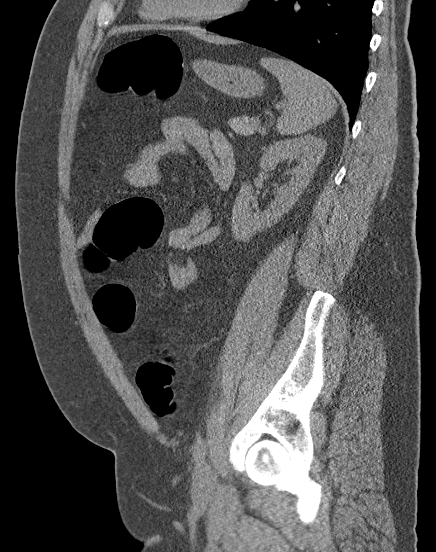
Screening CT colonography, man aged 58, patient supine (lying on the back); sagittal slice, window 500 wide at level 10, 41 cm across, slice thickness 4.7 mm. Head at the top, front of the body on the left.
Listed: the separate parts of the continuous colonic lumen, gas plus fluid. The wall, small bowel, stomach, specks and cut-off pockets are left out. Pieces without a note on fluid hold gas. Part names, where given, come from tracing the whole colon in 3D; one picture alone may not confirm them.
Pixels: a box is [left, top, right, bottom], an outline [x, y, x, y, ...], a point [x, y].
The plane lies 7 cm left of the midline. Colon lumen: 5 pieces.
Sigmoid colon at [87, 248, 104, 268]: 1.3 cm wide. Sigmoid colon at [94, 198, 162, 258]: 3.9 cm wide. Sigmoid colon at [94, 285, 134, 330]: 3.6 cm wide. Splenic flexure at [100, 36, 181, 96]: 4.1 cm wide. Sigmoid colon at [137, 363, 171, 413]: 2.5 cm wide.